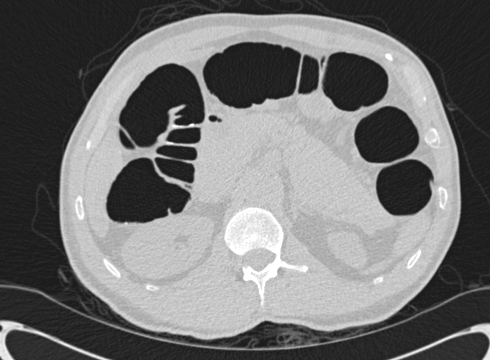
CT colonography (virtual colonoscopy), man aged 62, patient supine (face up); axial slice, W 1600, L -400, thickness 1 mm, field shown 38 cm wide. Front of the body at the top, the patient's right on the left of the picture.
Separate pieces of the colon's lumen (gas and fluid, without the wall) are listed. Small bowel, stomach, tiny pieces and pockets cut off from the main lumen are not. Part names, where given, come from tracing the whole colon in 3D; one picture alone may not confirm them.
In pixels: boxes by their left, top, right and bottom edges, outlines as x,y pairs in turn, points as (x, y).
The slice lies about 11 cm above the iliac crests. 11 separate pieces of colon lumen.
Right colic (hepatic) flexure running into the ascending colon, on the patient's right, at (l=107, t=158, r=189, b=221): 4.2 cm wide, gas-filled, no fluid. Transverse colon near the right colic (hepatic) flexure, on the patient's right, at outline (169,64,185,68,195,78,203,103,203,118,200,122,175,123,182,116,176,114,186,104,172,106,166,112,165,129,154,142,138,145,120,123,121,112,141,82,159,67): 3.4 cm wide, no fluid. Transverse colon, on the patient's right, at (l=120, t=130, r=133, b=147): 0.5 cm wide, gas-filled, no fluid. Right colic (hepatic) flexure, on the patient's right, at outline (156,158,180,161,187,164,191,164,193,167,192,181,189,182,164,173,158,166,155,160): 1.4 cm wide, gas only. Right colic (hepatic) flexure, on the patient's right, at (l=157, t=146, r=196, b=159): 1.0 cm wide, filled with gas. Transverse colon running into the right colic (hepatic) flexure, on the patient's right, at (l=167, t=128, r=199, b=142): 1.1 cm wide, no fluid. Transverse colon, across the midline, at (l=203, t=43, r=299, b=107): 4.7 cm wide, filled with gas. Transverse colon, on the patient's left, at (l=299, t=56, r=318, b=92): 1.4 cm wide, gas only. Transverse colon, on the patient's left, at (l=323, t=53, r=387, b=110): 4.1 cm wide, gas only. Transverse colon near the left colic (splenic) flexure, on the patient's left, at (l=355, t=107, r=418, b=162): 4.1 cm wide, filled with gas. Descending colon, on the patient's left, at (l=377, t=160, r=432, b=214): 3.9 cm wide, no fluid.
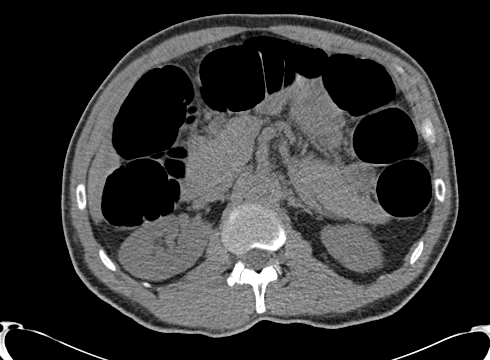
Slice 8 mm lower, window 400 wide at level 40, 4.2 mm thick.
Colon lumen: 8 pieces.
Ascending colon near the right colic (hepatic) flexure, on the patient's right, at (l=103, t=160, r=178, b=224): 3.5 cm wide, gas only. Transverse colon, on the patient's right, at (l=114, t=67, r=190, b=157): 4.1 cm wide, filled with gas. Right colic (hepatic) flexure, on the patient's right, at (l=168, t=162, r=180, b=174): 0.9 cm wide, gas only. Transverse colon, near the midline, at (l=201, t=47, r=263, b=110): 4.3 cm wide, filled with gas. Transverse colon, near the midline, at (l=263, t=56, r=282, b=90): 1.4 cm wide, gas-filled, no fluid. Transverse colon, on the patient's left, at (l=324, t=56, r=392, b=114): 3.6 cm wide, gas-filled, no fluid. Transverse colon, on the patient's left, at (l=354, t=109, r=415, b=161): 3.7 cm wide, gas-filled, no fluid. Descending colon, on the patient's left, at (l=378, t=161, r=430, b=214): 3.9 cm wide, gas only.
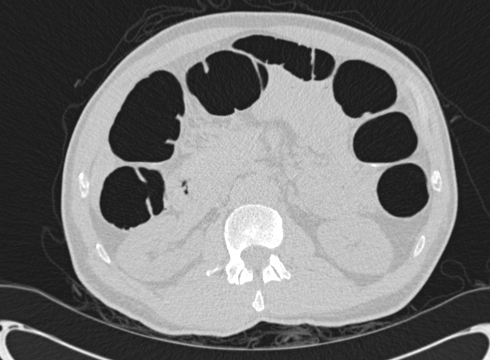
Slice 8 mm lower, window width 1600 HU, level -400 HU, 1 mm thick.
The open lumen of the colon shows in 7 places.
Ascending colon near the right colic (hepatic) flexure, on the patient's right, at (l=100, t=167, r=163, b=228): 3.5 cm wide, filled with gas. Transverse colon, on the patient's right, at (l=109, t=71, r=183, b=161): 4.3 cm wide, gas-filled, no fluid. Transverse colon, near the midline, at (l=187, t=51, r=259, b=114): 4.0 cm wide, no fluid. Transverse colon, near the midline, at (l=258, t=64, r=267, b=87): 0.5 cm wide, gas only. Transverse colon, on the patient's left, at (l=333, t=60, r=395, b=117): 3.9 cm wide, gas only. Transverse colon, on the patient's left, at (l=354, t=112, r=416, b=161): 3.7 cm wide, no fluid. Descending colon, on the patient's left, at (l=377, t=164, r=427, b=216): 3.8 cm wide, gas-filled, no fluid.